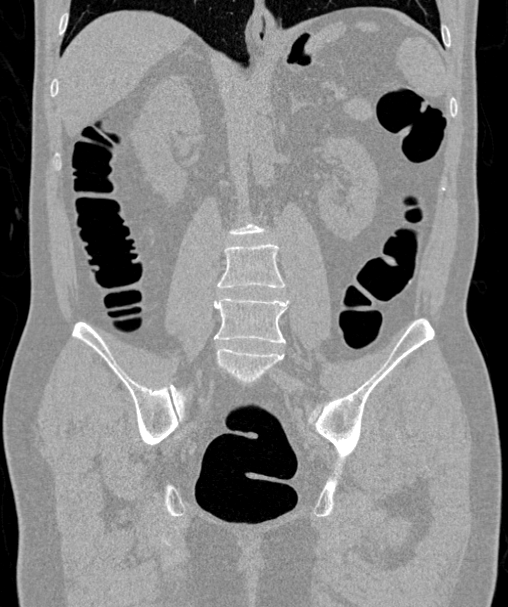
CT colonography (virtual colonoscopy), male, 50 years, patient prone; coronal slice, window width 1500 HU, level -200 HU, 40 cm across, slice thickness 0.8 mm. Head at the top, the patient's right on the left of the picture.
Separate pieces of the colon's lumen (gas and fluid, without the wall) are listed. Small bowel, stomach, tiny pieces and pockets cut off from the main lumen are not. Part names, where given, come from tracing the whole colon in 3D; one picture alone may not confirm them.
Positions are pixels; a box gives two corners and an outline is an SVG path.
12 separate pieces of colon lumen.
Ascending colon near the right colic (hepatic) flexure, on the patient's right, at x1=73 y1=141 x2=112 y2=191: 2.6 cm wide, gas-filled, no fluid. Ascending colon near the cecum, on the patient's right, at outline M81 198L111 200L118 205L116 213L129 232L124 239L133 241L130 245L134 248L128 252L136 255L130 262L141 267L140 275L134 282L112 287L98 283L96 271L100 266L90 263L93 257L86 249L89 244L82 239V227L78 225L76 201Z: 3.2 cm wide, gas only. Ascending colon near the right colic (hepatic) flexure, on the patient's right, at x1=82 y1=127 x2=111 y2=145: 0.8 cm wide, gas only. Upper cecum or lowest ascending colon, on the patient's right, at x1=104 y1=291 x2=140 y2=307: 1.1 cm wide, gas-filled, no fluid. Upper cecum or lowest ascending colon, on the patient's right, at x1=108 y1=308 x2=140 y2=316: 0.4 cm wide, gas-filled, no fluid. Cecum near the ascending colon, on the patient's right, at x1=115 y1=318 x2=140 y2=331: 0.9 cm wide, gas only. Rectum, across the midline, at x1=195 y1=406 x2=296 y2=522: 4.0 cm wide, gas-filled, no fluid. Sigmoid-descending junction, on the patient's left, at x1=340 y1=311 x2=381 y2=347: 2.6 cm wide, filled with gas. Descending colon, on the patient's left, at outline M351 286L369 300L370 304L347 305L344 302V300L347 290Z: 1.2 cm wide, gas-filled, no fluid. Descending colon, on the patient's left, at outline M400 229L409 230L414 234L416 247L412 274L399 292L387 300L379 299L359 282L357 276L367 262L373 259L380 258L392 267L399 265L393 256L384 253V248L390 237H396L395 232Z: 2.6 cm wide, no fluid. Descending colon, on the patient's left, at outline M402 90H410L423 99L420 101V113H424L429 105L438 110L445 120L442 137L434 154L419 162L410 160L402 148L403 140L413 125L408 124L393 132L381 124L377 115L380 99L388 93Z: 2.9 cm wide, no fluid. Descending colon, on the patient's left, at x1=406 y1=209 x2=421 y2=221: 0.9 cm wide, no fluid.